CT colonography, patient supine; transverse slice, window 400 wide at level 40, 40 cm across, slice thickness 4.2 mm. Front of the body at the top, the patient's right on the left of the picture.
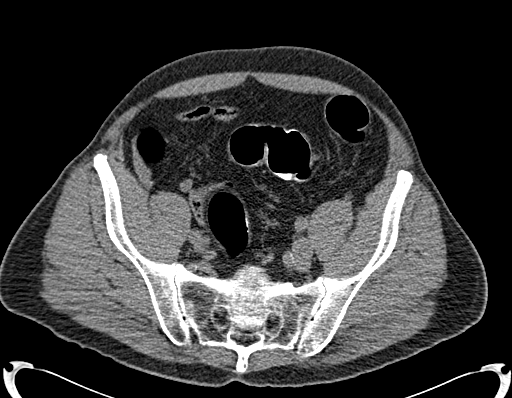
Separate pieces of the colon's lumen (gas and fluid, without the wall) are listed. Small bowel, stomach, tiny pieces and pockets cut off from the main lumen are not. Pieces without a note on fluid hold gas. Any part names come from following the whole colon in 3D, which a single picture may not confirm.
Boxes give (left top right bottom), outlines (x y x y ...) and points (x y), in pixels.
The slice lies about 8 cm below the iliac crests. 4 separate pieces of colon lumen.
Cecum, on the patient's right, at (141 134 159 157): 1.4 cm wide. Sigmoid colon, near the midline, at (209 195 245 249): 2.6 cm wide. Sigmoid colon, near the midline, at (231 127 308 172): 2.9 cm wide, gas-filled; some tagged residue lies along the wall. Sigmoid colon, on the patient's left, at (327 97 367 139): 2.6 cm wide.